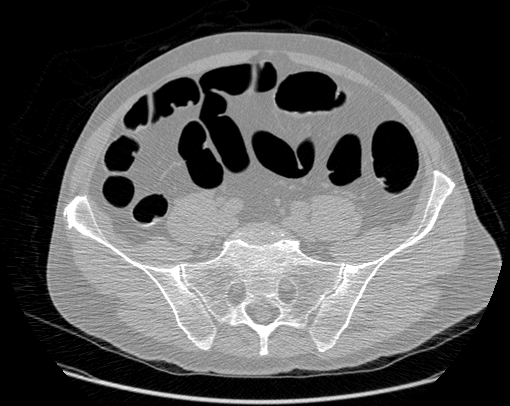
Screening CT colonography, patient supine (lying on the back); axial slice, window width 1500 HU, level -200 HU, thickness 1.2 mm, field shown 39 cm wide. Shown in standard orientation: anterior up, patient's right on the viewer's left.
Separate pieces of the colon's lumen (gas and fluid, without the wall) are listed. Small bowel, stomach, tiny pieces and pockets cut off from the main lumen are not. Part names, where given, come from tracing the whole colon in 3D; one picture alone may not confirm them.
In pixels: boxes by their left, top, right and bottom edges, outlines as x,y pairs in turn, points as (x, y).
Level: about 6 cm below the top of the iliac crests. 2 separate pieces of colon lumen.
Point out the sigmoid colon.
On the patient's left, (l=276, t=72, r=344, b=111), 3.1 cm wide, filled with gas.
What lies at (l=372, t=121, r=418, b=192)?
Sigmoid-descending junction, 3.4 cm wide, gas-filled, no fluid.